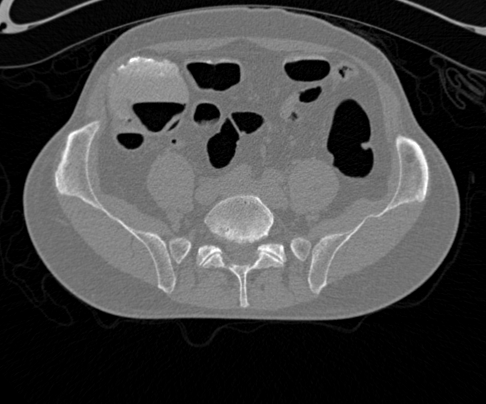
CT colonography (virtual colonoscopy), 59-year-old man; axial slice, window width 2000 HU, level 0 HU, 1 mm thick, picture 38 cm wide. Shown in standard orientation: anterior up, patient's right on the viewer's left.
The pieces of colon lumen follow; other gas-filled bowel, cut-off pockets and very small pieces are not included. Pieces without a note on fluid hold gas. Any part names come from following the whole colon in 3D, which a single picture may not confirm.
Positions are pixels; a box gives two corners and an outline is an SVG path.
The fluid lies against the anterior wall of the bowel, so the patient is prone.
Level: about 4 cm below the iliac crests. 4 separate pieces of colon lumen.
1. Colonic loop, on the patient's right: x1=118 y1=129 x2=142 y2=148; 1.4 cm wide; about 20% fluid, up to 4 mm deep, fluid at x1=120 y1=129 x2=136 y2=133.
2. Colonic loop, near the midline: x1=187 y1=58 x2=239 y2=89; 2.3 cm wide; fluid fills about 10%, near 190 HU, up to 6 mm deep, fluid at x1=203 y1=58 x2=236 y2=65.
3. Colonic loop, on the patient's left: x1=285 y1=56 x2=329 y2=80; 2.0 cm wide; 15% of it is fluid, tagged bright, near 210 HU, up to 5 mm deep, fluid at x1=295 y1=56 x2=325 y2=61.
4. Colonic loop, on the patient's left: x1=327 y1=100 x2=372 y2=176; 2.8 cm wide.